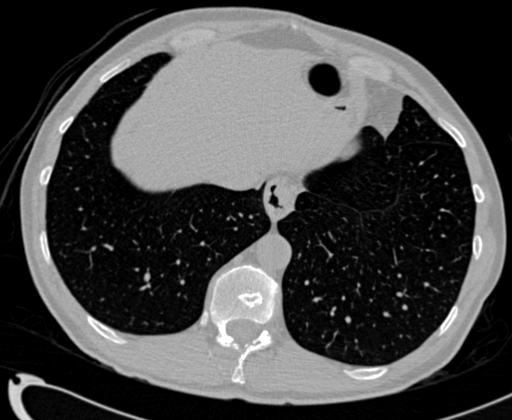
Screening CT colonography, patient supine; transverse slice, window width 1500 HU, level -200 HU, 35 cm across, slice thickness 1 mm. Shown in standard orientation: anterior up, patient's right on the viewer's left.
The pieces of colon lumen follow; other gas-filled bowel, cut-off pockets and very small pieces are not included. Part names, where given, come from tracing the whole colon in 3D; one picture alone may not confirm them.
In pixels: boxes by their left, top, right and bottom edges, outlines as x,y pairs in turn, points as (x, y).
Level: about 17 cm above the iliac crests. One piece of colon lumen.
Transverse colon, on the patient's left, at (l=309, t=64, r=339, b=95): 1.9 cm wide, filled with gas.